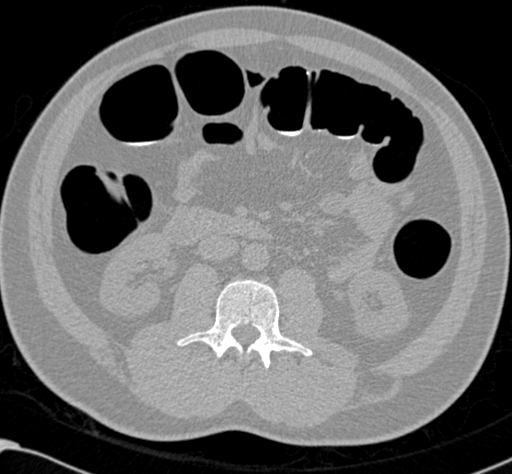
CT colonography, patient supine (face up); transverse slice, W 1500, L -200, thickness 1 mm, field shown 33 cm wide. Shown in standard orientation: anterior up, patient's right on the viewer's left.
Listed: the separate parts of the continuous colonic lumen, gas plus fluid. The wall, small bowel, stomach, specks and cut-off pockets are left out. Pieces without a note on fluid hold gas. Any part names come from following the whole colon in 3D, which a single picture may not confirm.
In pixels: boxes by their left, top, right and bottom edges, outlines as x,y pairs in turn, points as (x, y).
The slice lies about 8 cm above the top of the iliac crests. 5 separate pieces of colon lumen.
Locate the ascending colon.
On the patient's right, (l=61, t=166, r=151, b=252), 3.8 cm wide.
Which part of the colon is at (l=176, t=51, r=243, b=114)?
Transverse colon, 3.9 cm wide.
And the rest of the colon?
Transverse colon, on the patient's right, (l=100, t=65, r=177, b=141), 4.3 cm wide, gas, with bright residue at its wall.
Transverse colon, on the patient's left, outline (288,67,305,70,308,88,312,73,316,83,321,71,326,70,376,87,389,94,392,101,398,99,418,119,422,130,407,175,389,182,379,178,374,170,374,158,389,144,389,135,380,142,365,140,362,123,352,134,313,128,310,89,300,132,280,133,268,119,271,107,264,106,261,92,270,79,277,79,281,70), 3.6 cm wide, a little fluid, tagged (720 HU), up to 5 mm deep, fluid at (l=279, t=129, r=300, b=135).
Descending colon, on the patient's left, (l=394, t=220, r=450, b=277), 3.5 cm wide.